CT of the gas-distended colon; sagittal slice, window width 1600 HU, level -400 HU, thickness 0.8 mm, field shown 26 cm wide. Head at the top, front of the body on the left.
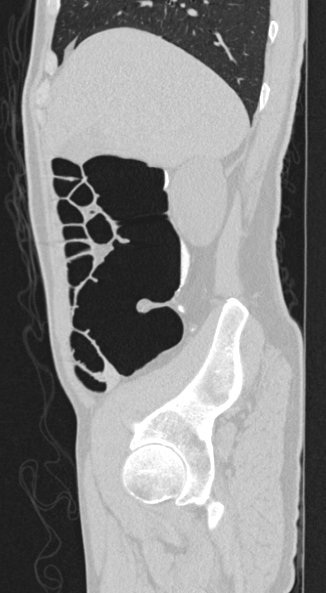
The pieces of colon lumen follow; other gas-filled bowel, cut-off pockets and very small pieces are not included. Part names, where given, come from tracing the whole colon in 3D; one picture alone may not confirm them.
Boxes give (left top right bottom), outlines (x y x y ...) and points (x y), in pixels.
Patient supine (lying on the back): fluid settles along the posterior wall.
The plane lies 7 cm right of the midline. The open lumen of the colon shows in one place.
1. Stretch from the ascending colon to the cecum: outline (99 156 140 161 167 173 167 181 162 185 167 209 162 213 189 254 184 283 169 299 153 301 142 297 135 304 139 313 166 306 172 309 182 325 180 339 128 375 120 373 108 360 88 334 89 328 81 330 73 325 80 290 88 280 98 281 92 274 114 249 115 240 120 244 130 242 117 233 119 221 97 203 100 195 85 174 83 165); 5.2 cm wide; a little fluid, contrast-tagged, about 350 HU, up to 10 mm deep, fluid at (177 239 189 290).